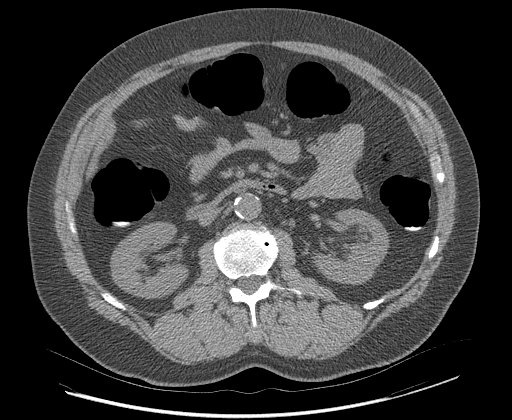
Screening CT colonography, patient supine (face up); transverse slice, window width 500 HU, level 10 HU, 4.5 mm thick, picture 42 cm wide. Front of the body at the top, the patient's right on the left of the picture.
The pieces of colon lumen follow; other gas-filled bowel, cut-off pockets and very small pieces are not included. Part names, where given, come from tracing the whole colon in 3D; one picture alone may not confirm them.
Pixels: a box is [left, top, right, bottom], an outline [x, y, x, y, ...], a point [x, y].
The slice lies about 7 cm above the iliac crests. Colon lumen: 5 pieces.
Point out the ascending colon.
On the patient's right, outline [119, 160, 129, 161, 137, 171, 158, 171, 165, 178, 167, 189, 163, 197, 157, 198, 148, 182, 147, 190, 153, 204, 147, 211, 134, 219, 119, 220, 110, 209, 103, 206, 106, 219, 104, 222, 97, 215, 97, 197, 92, 186, 94, 179, 102, 171, 111, 182, 108, 186, 115, 186, 121, 178, 111, 166], 3.2 cm wide, gas, with bright residue at its wall.
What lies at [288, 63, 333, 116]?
Transverse colon, 3.5 cm wide, filled with gas.
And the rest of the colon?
Transverse colon, near the midline, [190, 55, 262, 113], 3.0 cm wide, no fluid.
Transverse colon, on the patient's left, [332, 88, 347, 111], 1.0 cm wide, filled with gas.
Descending colon, on the patient's left, [381, 177, 429, 225], 2.6 cm wide, gas, with bright residue at its wall.